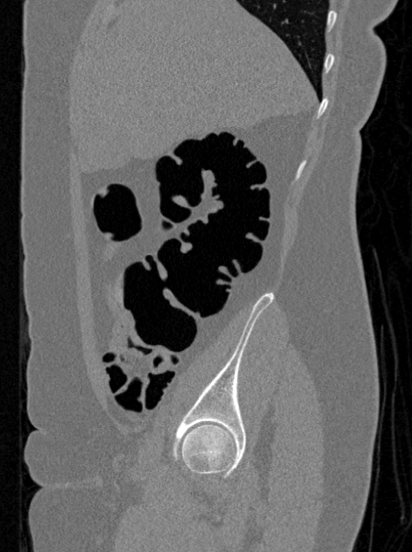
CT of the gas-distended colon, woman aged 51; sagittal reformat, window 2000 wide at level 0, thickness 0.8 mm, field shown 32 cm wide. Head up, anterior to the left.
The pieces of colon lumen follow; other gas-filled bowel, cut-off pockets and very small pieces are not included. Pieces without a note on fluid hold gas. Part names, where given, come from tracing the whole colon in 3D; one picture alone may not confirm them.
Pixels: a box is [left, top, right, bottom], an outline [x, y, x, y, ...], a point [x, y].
The fluid lies against the anterior wall of the bowel, so the patient is prone.
The plane lies 10 cm right of the midline. 2 separate pieces of colon lumen.
Transverse colon at [94, 184, 140, 240]: 3.1 cm wide. Stretch from the right colic (hepatic) flexure to the cecum at outline [224, 132, 255, 158, 246, 168, 256, 162, 264, 168, 264, 181, 249, 188, 267, 190, 268, 216, 258, 216, 268, 223, 266, 235, 244, 235, 259, 244, 260, 257, 247, 271, 232, 258, 236, 276, 226, 265, 217, 266, 230, 280, 214, 282, 229, 286, 228, 293, 207, 315, 165, 286, 163, 297, 192, 317, 196, 331, 181, 350, 147, 343, 132, 311, 116, 308, 115, 291, 125, 285, 126, 269, 140, 262, 150, 270, 146, 257, 151, 256, 164, 282, 168, 271, 158, 252, 165, 242, 175, 239, 187, 253, 193, 245, 182, 233, 188, 237, 191, 224, 208, 223, 209, 214, 224, 207, 220, 195, 213, 195, 218, 184, 213, 171, 202, 167, 200, 201, 192, 206, 181, 194, 172, 195, 189, 214, 180, 221, 165, 216, 157, 163, 169, 157, 179, 166, 183, 160, 175, 150, 182, 142]: 3.7 cm wide, a little fluid, about 130 HU, up to 9 mm deep, fluid at [115, 287, 126, 309].